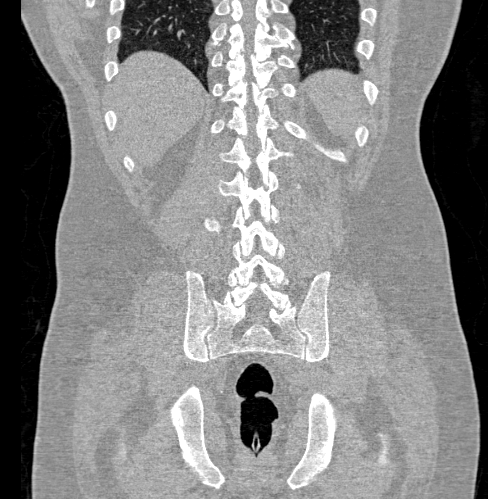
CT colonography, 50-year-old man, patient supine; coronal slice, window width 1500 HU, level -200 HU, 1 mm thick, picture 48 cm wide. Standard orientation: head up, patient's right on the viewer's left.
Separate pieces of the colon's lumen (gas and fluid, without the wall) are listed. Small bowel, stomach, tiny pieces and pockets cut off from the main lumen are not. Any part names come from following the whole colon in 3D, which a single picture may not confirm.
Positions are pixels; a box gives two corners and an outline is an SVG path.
Colon lumen: one piece.
Rectum, near the midline, at outline M253 364H258L267 370L272 382L270 393L258 390L253 396L267 398L277 412V417L270 422L269 440L260 450L262 447L260 438L255 429L251 448L242 441L241 404L247 397L241 396L244 395L238 393L236 386L244 371Z: 3.1 cm wide, gas-filled; some tagged residue lies along the wall.